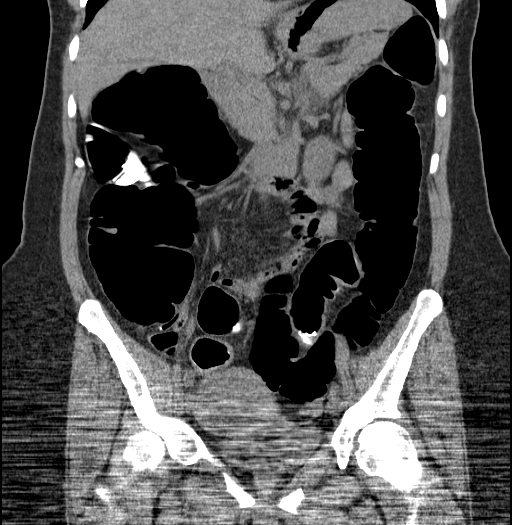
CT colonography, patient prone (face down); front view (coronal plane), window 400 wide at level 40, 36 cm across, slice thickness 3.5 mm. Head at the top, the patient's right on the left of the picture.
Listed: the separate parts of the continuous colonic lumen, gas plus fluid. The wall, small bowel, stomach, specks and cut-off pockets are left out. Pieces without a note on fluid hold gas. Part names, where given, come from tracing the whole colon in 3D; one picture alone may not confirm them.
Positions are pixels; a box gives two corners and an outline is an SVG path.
Colon lumen: 11 pieces.
1. Ascending colon near the hepatic flexure, on the patient's right: outline M90 124L102 126L128 150L134 151L141 158L144 178L118 181L124 174L123 171H119L109 180L96 178L89 162L85 139Z; 2.7 cm wide; part gas, part fluid.
2. Cecum near the ascending colon, on the patient's right: x1=89 y1=184 x2=196 y2=321; 4.7 cm wide; gas, with bright residue at its wall.
3. Transverse colon running into the hepatic flexure, on the patient's right: outline M176 66L189 68L197 75L194 86L204 88V99L211 102L216 119L234 148L233 169L216 181L202 182L184 174L166 157V150L143 131L118 129L94 119V104L104 91L131 76Z; 4.9 cm wide.
4. Sigmoid colon, on the patient's right: x1=193 y1=341 x2=228 y2=367; 1.7 cm wide.
5. Sigmoid colon, on the patient's right: x1=199 y1=288 x2=236 y2=333; 2.6 cm wide; gas, with bright residue at its wall.
6. Transverse colon, near the midline: outline M269 296L283 298L282 304L271 306L270 310L279 311L275 313L287 319V336L295 344L294 355L287 356L288 362L303 361L323 336H330L333 371L328 381L321 378L325 391L311 399L307 396L299 402L281 393L282 381L273 390L251 361L260 319L263 311L269 309L265 308Z; 2.5 cm wide.
7. Transverse colon, near the midline: x1=268 y1=278 x2=289 y2=291; 0.9 cm wide.
8. Descending colon near the sigmoid colon, on the patient's left: outline M335 241H340L349 248L357 276L350 283L334 272L323 271L334 286H326L330 295L319 293V326L316 334L309 336L306 341L299 334L301 328L294 316V296L300 287L302 274L315 256L324 246Z; 2.1 cm wide; fluid fills about 5%, tagged bright, near 650 HU, fluid at x1=299 y1=329 x2=316 y2=341.
9. Transverse colon, on the patient's left: outline M358 298H362L375 312L378 313V317L376 318L367 311H361L365 317L376 323V327L370 334L368 340L363 343H359L340 322L341 315L348 307L354 306Z; 1.7 cm wide.
10. Transverse colon near the splenic flexure, on the patient's left: x1=347 y1=67 x2=420 y2=311; 4.4 cm wide.
11. Splenic flexure, on the patient's left: x1=384 y1=17 x2=433 y2=78; 3.2 cm wide.